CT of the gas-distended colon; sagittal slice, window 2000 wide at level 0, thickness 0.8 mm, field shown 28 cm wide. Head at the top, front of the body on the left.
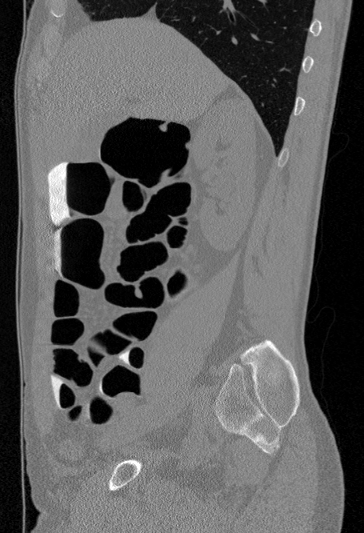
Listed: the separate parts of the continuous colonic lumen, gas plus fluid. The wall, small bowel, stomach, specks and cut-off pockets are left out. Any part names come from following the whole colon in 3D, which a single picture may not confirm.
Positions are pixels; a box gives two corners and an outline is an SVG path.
Patient prone: fluid settles along the front wall.
The plane lies 6 cm right of the midline. 4 separate pieces of colon lumen.
| Part | Place | Width | Content |
| --- | --- | --- | --- |
| colonic loop | x1=48 y1=162 x2=110 y2=217 | 3.7 cm | 35% of it is fluid, tagged bright, near 840 HU, up to 19 mm deep, fluid at x1=48 y1=162 x2=71 y2=217 |
| colonic loop | x1=54 y1=218 x2=103 y2=288 | 3.6 cm | fluid fills about 15%, tagged (450 HU), up to 9 mm deep, fluid at x1=54 y1=227 x2=64 y2=273 |
| colonic loop | x1=90 y1=398 x2=111 y2=422 | 1.4 cm | gas, with bright residue at its wall |
| colonic loop | x1=101 y1=118 x2=189 y2=186 | 4.5 cm | gas-filled, no fluid |